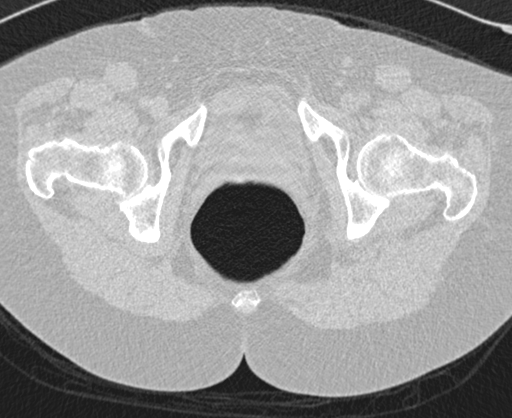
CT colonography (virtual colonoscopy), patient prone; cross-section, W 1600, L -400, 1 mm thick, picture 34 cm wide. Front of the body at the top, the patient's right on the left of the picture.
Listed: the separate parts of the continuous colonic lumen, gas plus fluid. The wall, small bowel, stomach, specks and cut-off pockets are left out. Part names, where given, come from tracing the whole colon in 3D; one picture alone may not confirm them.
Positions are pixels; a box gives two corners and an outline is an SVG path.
The slice lies about 16 cm below the top of the iliac crests. The open lumen of the colon shows in one place.
1. Colonic loop, across the midline: x1=191 y1=184 x2=304 y2=280; 6.2 cm wide; gas only.
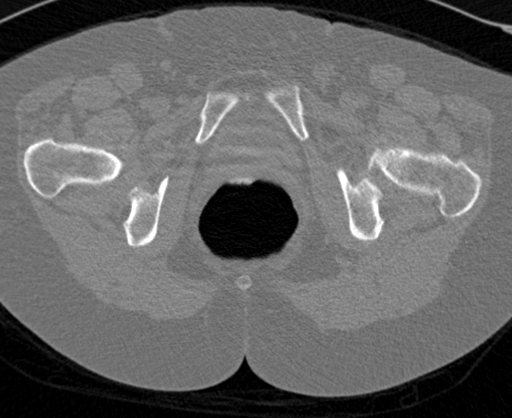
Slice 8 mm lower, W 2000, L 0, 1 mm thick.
The open lumen of the colon shows in one place.
1. Rectum, near the midline: x1=199 y1=181 x2=297 y2=258; 4.7 cm wide; gas only.
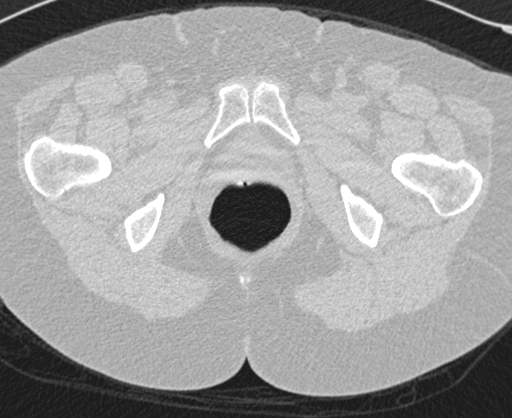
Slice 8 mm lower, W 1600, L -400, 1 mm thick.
One piece of colon lumen.
1. Rectum, near the midline: x1=210 y1=183 x2=289 y2=250; 4.0 cm wide; gas-filled, no fluid.